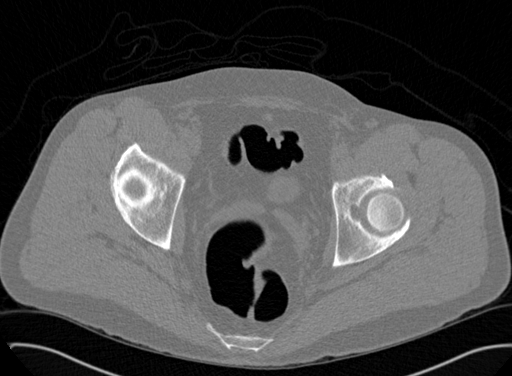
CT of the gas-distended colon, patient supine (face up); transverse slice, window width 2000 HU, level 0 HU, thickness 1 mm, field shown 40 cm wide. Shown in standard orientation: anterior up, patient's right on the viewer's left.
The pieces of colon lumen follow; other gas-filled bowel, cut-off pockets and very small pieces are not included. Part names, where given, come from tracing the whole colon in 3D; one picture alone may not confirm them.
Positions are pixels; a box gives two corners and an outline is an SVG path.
Level: about 14 cm below the iliac crests. Colon lumen: 4 pieces.
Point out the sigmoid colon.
Near the midline, x1=229 y1=136 x2=240 y2=163, 0.8 cm wide, filled with gas; near the midline, outline M251 125L262 128L266 133L265 140L269 142L272 138L278 150L282 146L281 142L285 139L283 132L294 133L297 136L295 143L302 152L301 159L298 161L292 159L286 168L280 166L270 171L255 167L248 159L244 140L239 134L244 127Z, 2.2 cm wide, gas only.
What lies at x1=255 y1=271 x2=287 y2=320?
Rectosigmoid region, 2.1 cm wide, gas-filled, no fluid.
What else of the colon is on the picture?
Rectum, near the midline, x1=206 y1=222 x2=263 y2=316, 3.3 cm wide, gas-filled, no fluid.